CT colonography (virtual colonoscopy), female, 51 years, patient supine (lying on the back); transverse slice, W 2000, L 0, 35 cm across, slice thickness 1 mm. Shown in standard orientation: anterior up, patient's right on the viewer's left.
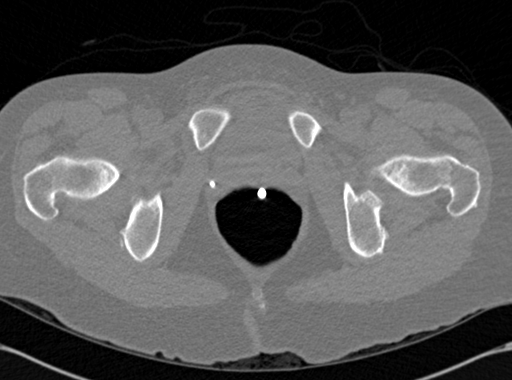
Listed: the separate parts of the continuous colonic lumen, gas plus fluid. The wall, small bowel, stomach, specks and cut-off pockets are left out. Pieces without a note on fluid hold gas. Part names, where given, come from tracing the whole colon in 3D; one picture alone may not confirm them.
Pixels: a box is [left, top, right, bottom], an outline [x, y, x, y, ...], a point [x, y].
The slice lies about 18 cm below the top of the iliac crests. The open lumen of the colon shows in one place.
| Part | Side | Place | Width | Content |
| --- | --- | --- | --- | --- |
| rectum | near the midline | [216, 189, 301, 264] | 4.1 cm | gas, with bright residue at its wall |
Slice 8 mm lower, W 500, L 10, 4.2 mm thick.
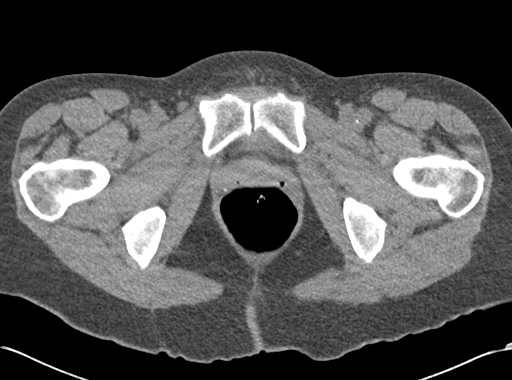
The open lumen of the colon shows in one place.
| Part | Side | Place | Width |
| --- | --- | --- | --- |
| rectum | near the midline | [222, 190, 295, 247] | 3.8 cm |
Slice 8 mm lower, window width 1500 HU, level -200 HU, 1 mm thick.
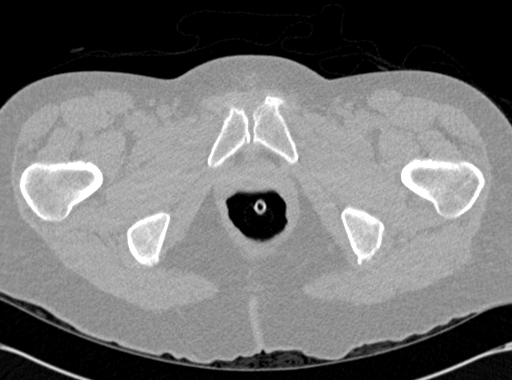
One piece of colon lumen.
| Part | Side | Place | Width |
| --- | --- | --- | --- |
| rectum | near the midline | [227, 192, 286, 239] | 3.0 cm |